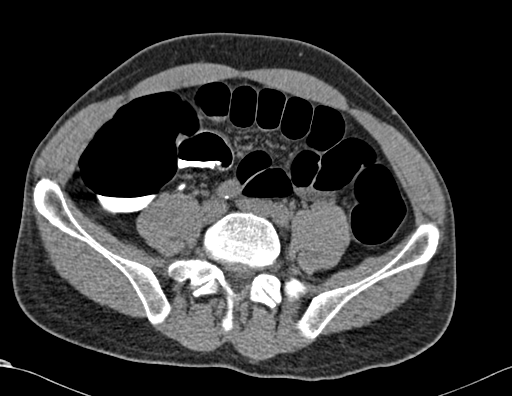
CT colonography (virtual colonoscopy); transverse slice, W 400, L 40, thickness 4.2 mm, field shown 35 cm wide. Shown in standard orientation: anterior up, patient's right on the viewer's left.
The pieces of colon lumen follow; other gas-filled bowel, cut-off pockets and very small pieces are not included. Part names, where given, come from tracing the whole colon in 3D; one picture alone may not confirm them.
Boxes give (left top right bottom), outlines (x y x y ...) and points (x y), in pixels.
Position: supine (face up), as the fluid layers on the posterior side.
Level: about 3 cm below the iliac crests. The open lumen of the colon shows in 3 places.
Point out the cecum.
On the patient's right, (80 93 178 211), 5.3 cm wide, 10% of it is fluid, tagged (770 HU), up to 14 mm deep, fluid at (96 192 152 211); on the patient's right, (182 108 196 133), 0.9 cm wide, gas only.
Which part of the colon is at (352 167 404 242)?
Junction of the sigmoid and descending colon, 2.4 cm wide, filled with gas.